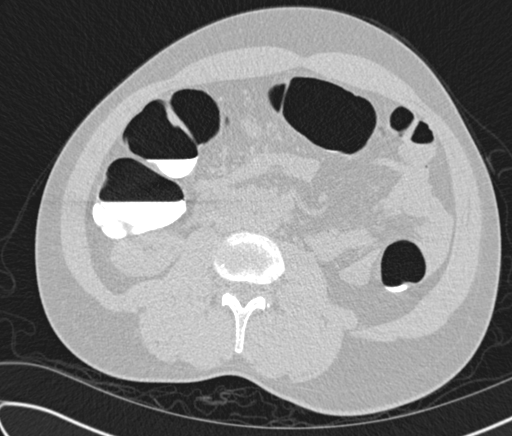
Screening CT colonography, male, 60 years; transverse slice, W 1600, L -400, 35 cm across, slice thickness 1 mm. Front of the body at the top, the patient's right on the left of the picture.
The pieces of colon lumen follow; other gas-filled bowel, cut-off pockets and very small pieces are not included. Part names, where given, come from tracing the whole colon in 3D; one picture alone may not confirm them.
Positions are pixels; a box gives two corners and an outline is an SVG path.
Patient supine (face up): fluid settles along the back wall.
Level: about 4 cm above the top of the iliac crests. The open lumen of the colon shows in 6 places.
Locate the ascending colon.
On the patient's right, x1=100 y1=158 x2=183 y2=237, 4.1 cm wide, fluid fills about 50%, tagged (950 HU), up to 27 mm deep, fluid at x1=100 y1=198 x2=183 y2=237.
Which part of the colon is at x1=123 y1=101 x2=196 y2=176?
Transverse colon, 3.1 cm wide, 20% of it is fluid, contrast-tagged, about 1030 HU, up to 14 mm deep, fluid at x1=150 y1=156 x2=195 y2=176.
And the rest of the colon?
Transverse colon, on the patient's right, x1=171 y1=90 x2=218 y2=143, 2.5 cm wide, no fluid.
Transverse colon, near the midline, x1=270 y1=85 x2=284 y2=110, 0.9 cm wide, no fluid.
Transverse colon, on the patient's left, x1=283 y1=78 x2=375 y2=152, 4.1 cm wide, no fluid.
Descending colon, on the patient's left, x1=382 y1=241 x2=424 y2=291, 2.8 cm wide, 10% of it is fluid, tagged bright, near 710 HU, up to 8 mm deep, fluid at x1=386 y1=281 x2=412 y2=291.
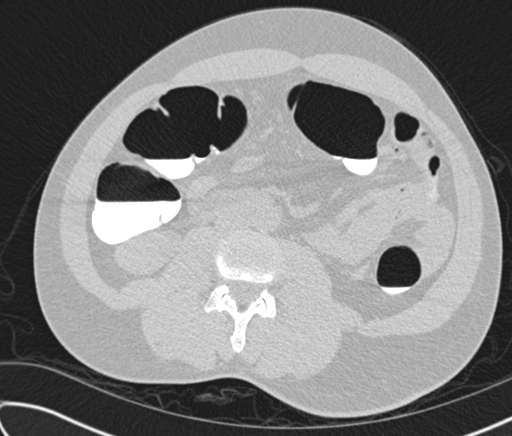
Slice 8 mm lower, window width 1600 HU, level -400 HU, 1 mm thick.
The open lumen of the colon shows in 4 places.
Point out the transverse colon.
On the patient's right, outline M196 86L216 95L219 120L224 98L230 96L244 107L246 121L228 146L220 150L211 143L208 153L186 175L168 177L145 156L127 148L124 135L145 110H160L168 117L170 113L160 98L169 91Z, 3.9 cm wide, fluid fills about 10%, tagged bright, near 1010 HU, up to 16 mm deep, fluid at x1=147 y1=154 x2=203 y2=177; on the patient's left, outline M309 81L361 94L379 109L383 127L375 142L376 161L368 173L349 169L312 141L297 124L294 114L298 99L290 107L288 97L294 87Z, 4.5 cm wide, about 10% fluid, tagged (1030 HU), up to 14 mm deep, fluid at x1=333 y1=155 x2=376 y2=174.
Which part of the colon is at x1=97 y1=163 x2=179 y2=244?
Ascending colon, 4.4 cm wide, 55% of it is fluid, tagged bright, near 960 HU, up to 32 mm deep, fluid at x1=97 y1=198 x2=179 y2=244.
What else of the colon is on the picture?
Descending colon, on the patient's left, x1=377 y1=247 x2=419 y2=293, 2.8 cm wide, about 10% fluid, tagged (740 HU), up to 6 mm deep, fluid at x1=382 y1=285 x2=409 y2=293.
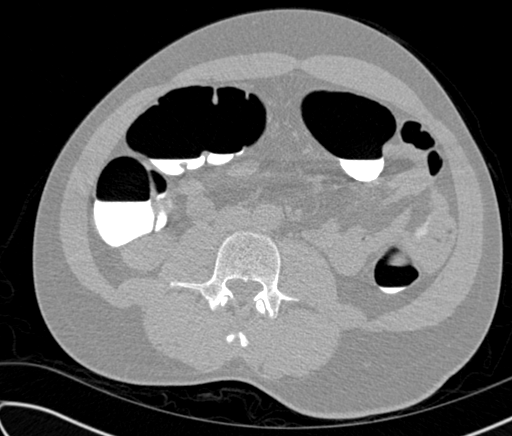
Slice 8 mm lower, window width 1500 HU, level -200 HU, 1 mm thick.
Colon lumen: 5 pieces.
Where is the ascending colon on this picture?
On the patient's right, x1=96 y1=157 x2=150 y2=246, 3.8 cm wide, fluid fills about 55%, contrast-tagged, about 970 HU, up to 34 mm deep, fluid at x1=96 y1=197 x2=150 y2=246; on the patient's right, x1=151 y1=171 x2=165 y2=192, 0.7 cm wide, filled with gas.
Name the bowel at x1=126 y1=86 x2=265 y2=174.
Transverse colon, 5.0 cm wide, about 10% fluid, contrast-tagged, about 990 HU, fluid at x1=151 y1=150 x2=237 y2=174.
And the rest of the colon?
Transverse colon, on the patient's left, x1=302 y1=91 x2=395 y2=180, 4.4 cm wide, 15% of it is fluid, tagged (1240 HU), up to 17 mm deep, fluid at x1=339 y1=156 x2=382 y2=180.
Descending colon, on the patient's left, outline M385 256H387L385 263L388 266L404 267L409 265L417 272V276L408 284H405L403 289L393 293H388L382 290L380 288L381 285L375 278L376 265Z, 1.8 cm wide, 15% of it is fluid, tagged (770 HU), up to 6 mm deep, fluid at x1=380 y1=285 x2=404 y2=293.